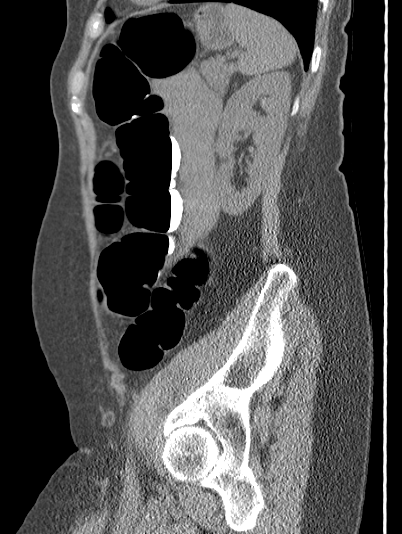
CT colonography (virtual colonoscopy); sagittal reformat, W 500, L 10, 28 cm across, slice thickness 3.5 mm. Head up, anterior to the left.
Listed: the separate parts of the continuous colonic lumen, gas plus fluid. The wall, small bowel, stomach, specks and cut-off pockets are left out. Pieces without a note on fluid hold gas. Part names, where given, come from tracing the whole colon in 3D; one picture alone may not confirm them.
Boxes give (left top right bottom), outlines (x y x y ...) and points (x y), in pixels.
Patient supine (face up): fluid settles along the back wall.
The plane lies 7 cm left of the midline. 8 separate pieces of colon lumen.
Transverse colon at (94 59 161 123): 3.4 cm wide. Transverse colon at (95 163 121 194): 1.8 cm wide. Transverse colon at (96 206 121 231): 1.7 cm wide. Transverse colon at outline (136 233 170 236 173 247 170 253 162 253 162 263 156 268 156 276 151 283 145 280 138 287 148 291 145 308 138 313 127 314 110 308 109 296 98 276 98 269 105 249 123 243 126 237): 3.4 cm wide, a little fluid, contrast-tagged, about 730 HU, up to 7 mm deep, fluid at (164 236 173 253). Transverse colon at (102 46 121 55): 0.7 cm wide. Transverse colon at (117 115 181 231): 3.7 cm wide, fluid fills about 15%, tagged bright, near 880 HU, up to 11 mm deep, fluid at (166 138 181 231). Junction of the sigmoid and descending colon at outline (185 261 200 262 205 272 200 281 191 285 197 293 187 306 177 300 174 302 183 317 179 337 169 347 158 342 156 347 161 355 150 366 126 366 119 352 122 339 131 326 139 326 138 318 155 311 152 304 155 290 162 288 171 293 176 290 169 280 180 278 174 270): 2.6 cm wide. Left colic (splenic) flexure at (121 15 193 76): 3.9 cm wide.